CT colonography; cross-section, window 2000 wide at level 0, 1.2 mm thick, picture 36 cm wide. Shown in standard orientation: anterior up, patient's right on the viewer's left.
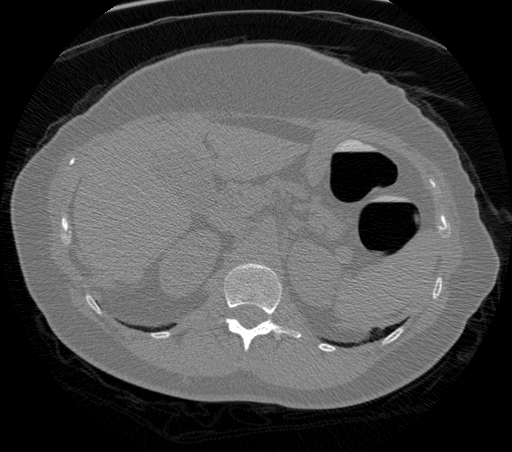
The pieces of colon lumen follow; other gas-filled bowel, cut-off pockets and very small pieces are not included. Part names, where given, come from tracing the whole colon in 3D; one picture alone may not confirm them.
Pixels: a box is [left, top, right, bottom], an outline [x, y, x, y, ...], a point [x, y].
Position: prone (lying on the front), as the fluid layers on the front side.
The slice lies about 11 cm above the top of the iliac crests. Colon lumen: 2 pieces.
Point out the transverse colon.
On the patient's left, [331, 140, 396, 201], 3.5 cm wide, 15% of it is fluid, tagged bright, near 370 HU, up to 10 mm deep, fluid at [333, 140, 377, 153].
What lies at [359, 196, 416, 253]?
Descending colon, 3.7 cm wide, 10% of it is fluid, tagged (310 HU), up to 5 mm deep, fluid at [373, 196, 409, 202].